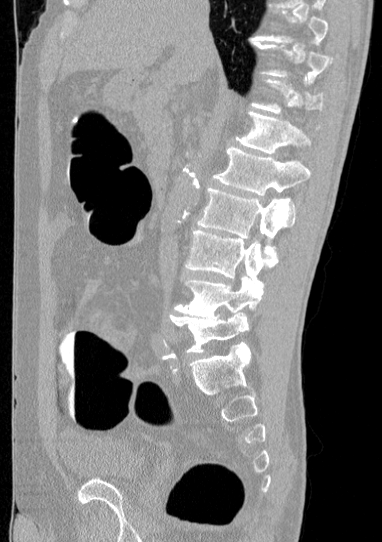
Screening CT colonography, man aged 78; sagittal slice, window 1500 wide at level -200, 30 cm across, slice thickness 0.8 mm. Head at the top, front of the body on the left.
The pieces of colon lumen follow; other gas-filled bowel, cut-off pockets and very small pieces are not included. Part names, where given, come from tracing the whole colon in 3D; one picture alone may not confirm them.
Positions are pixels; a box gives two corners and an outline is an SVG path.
Patient prone (lying on the front): fluid settles along the anterior wall.
The plane lies 2 cm right of the midline. The open lumen of the colon shows in 4 places.
1. Colonic loop: x1=59 y1=331 x2=131 y2=429; 4.7 cm wide; fluid fills about 15%, contrast-tagged, about 610 HU, fluid at x1=59 y1=331 x2=76 y2=418.
2. Colonic loop: outline M88 113L101 115L128 142L131 160L118 169L135 167L150 186L149 208L137 221L132 237L123 243L109 244L91 233L94 210H86V202L78 200L67 182V165L83 155L72 152V143L77 138L73 130L82 115Z; 4.4 cm wide; a little fluid, contrast-tagged, about 340 HU, up to 4 mm deep, fluid at x1=66 y1=164 x2=70 y2=177.
3. Colonic loop: x1=135 y1=382 x2=170 y2=423; 2.5 cm wide; gas only.
4. Rectum: x1=166 y1=464 x2=243 y2=524; 4.7 cm wide; gas-filled, no fluid.